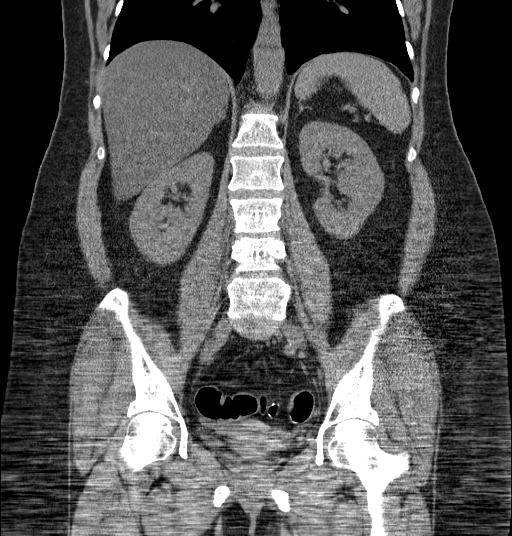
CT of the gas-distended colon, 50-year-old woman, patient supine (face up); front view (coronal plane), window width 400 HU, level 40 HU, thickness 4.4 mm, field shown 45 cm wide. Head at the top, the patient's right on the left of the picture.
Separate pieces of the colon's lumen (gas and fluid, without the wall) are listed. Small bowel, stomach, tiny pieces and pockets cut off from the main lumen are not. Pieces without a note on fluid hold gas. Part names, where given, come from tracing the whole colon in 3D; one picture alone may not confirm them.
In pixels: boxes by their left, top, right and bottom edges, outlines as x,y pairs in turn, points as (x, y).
3 separate pieces of colon lumen.
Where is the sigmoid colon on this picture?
On the patient's right, (l=196, t=388, r=219, b=417), 1.9 cm wide; near the midline, (l=222, t=397, r=255, b=418), 1.4 cm wide; on the patient's left, (l=295, t=394, r=311, b=420), 1.4 cm wide.